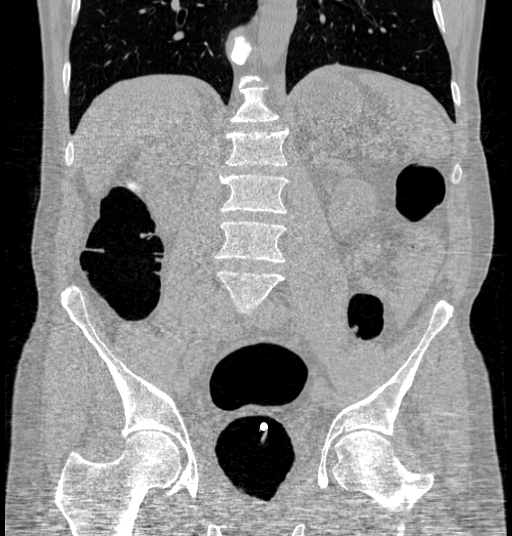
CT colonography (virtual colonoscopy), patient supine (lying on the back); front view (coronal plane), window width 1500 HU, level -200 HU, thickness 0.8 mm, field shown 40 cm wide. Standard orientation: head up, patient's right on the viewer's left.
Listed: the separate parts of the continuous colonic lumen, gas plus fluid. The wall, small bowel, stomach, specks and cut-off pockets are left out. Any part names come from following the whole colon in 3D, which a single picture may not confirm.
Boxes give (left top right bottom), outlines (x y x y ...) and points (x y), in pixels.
Colon lumen: 5 pieces.
Ascending colon near the hepatic flexure, on the patient's right, at outline (118 187 136 196 154 223 153 232 139 232 139 238 150 240 155 236 163 250 151 253 162 256 153 257 160 268 151 272 159 277 158 299 140 319 120 316 92 285 80 261 84 251 105 252 102 246 86 245 101 216 101 201): 4.5 cm wide, gas-filled, no fluid. Sigmoid colon near the rectum, across the midline, at (210 343 306 409): 4.8 cm wide, gas only. Rectum, near the midline, at (216 416 293 500): 5.6 cm wide, gas, with bright residue at its wall. Junction of the sigmoid and descending colon, on the patient's left, at (348 294 382 338): 2.5 cm wide, filled with gas. Descending colon, on the patient's left, at (396 165 444 220): 3.5 cm wide, filled with gas.